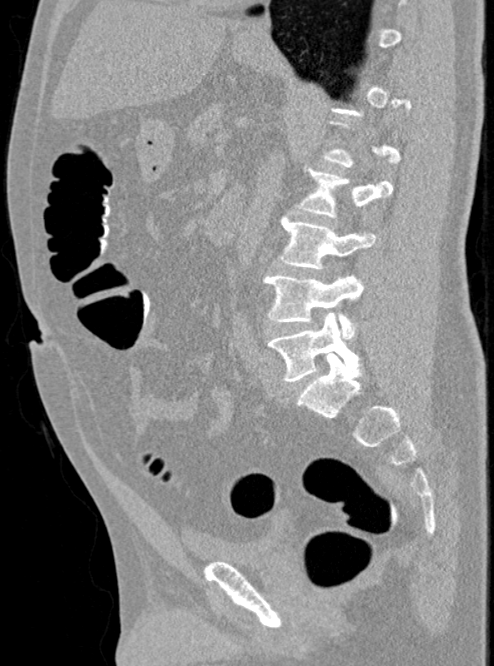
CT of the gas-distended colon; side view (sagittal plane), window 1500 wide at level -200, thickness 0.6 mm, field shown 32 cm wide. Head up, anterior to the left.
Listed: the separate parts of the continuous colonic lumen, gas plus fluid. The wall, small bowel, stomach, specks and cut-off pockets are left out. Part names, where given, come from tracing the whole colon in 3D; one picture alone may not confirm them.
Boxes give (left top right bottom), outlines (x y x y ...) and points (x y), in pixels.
Patient supine: fluid settles along the back wall.
The plane lies 2 cm left of the midline. 7 separate pieces of colon lumen.
Transverse colon near the right colic (hepatic) flexure at (44 150 111 281): 3.7 cm wide, about 5% fluid, contrast-tagged, about 480 HU, fluid at (98 197 109 248). Transverse colon at outline (105 264 111 264 112 267 125 278 126 282 119 284 118 286 99 289 98 291 86 294 83 297 78 297 74 292 73 284): 1.4 cm wide, gas only. Transverse colon at outline (134 290 144 293 149 304 142 332 137 333 131 346 111 346 86 327 78 317 78 310 86 305 113 297 127 299): 3.0 cm wide, about 5% fluid, tagged (700 HU), up to 5 mm deep, fluid at (142 294 149 319). Sigmoid colon at (150 459 162 473): 0.7 cm wide, gas-filled, no fluid. Sigmoid colon at (231 474 273 517): 2.5 cm wide, gas-filled, no fluid. Rectum near the sigmoid colon at outline (319 459 333 459 352 468 377 497 395 507 395 524 380 532 350 525 348 521 351 517 343 510 343 500 327 501 308 491 304 485 304 474 310 464): 2.6 cm wide, about 5% fluid, tagged bright, near 370 HU, up to 6 mm deep, fluid at (389 505 397 527). Rectum at (305 532 370 586): 3.2 cm wide, gas only.